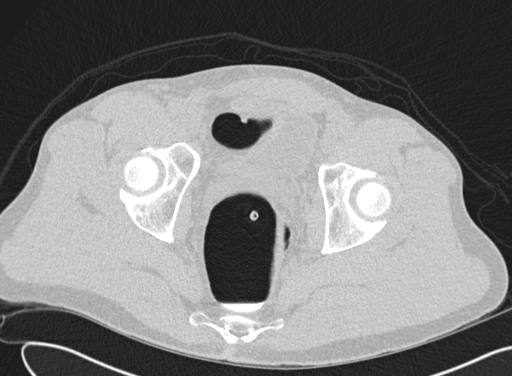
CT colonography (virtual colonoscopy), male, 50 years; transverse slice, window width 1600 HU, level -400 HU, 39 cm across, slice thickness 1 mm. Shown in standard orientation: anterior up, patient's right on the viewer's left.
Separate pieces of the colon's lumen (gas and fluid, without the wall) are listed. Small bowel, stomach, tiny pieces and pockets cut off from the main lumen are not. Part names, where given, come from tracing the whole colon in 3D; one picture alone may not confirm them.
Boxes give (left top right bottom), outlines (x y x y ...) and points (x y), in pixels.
Patient supine (lying on the back): fluid settles along the back wall.
Height: about 13 cm below the iliac crests. 2 separate pieces of colon lumen.
1. Rectum, near the midline: (204 194 275 311); 5.2 cm wide; about 5% fluid, tagged (670 HU), up to 10 mm deep, fluid at (220 299 265 311).
2. Sigmoid colon, near the midline: outline (226 113 237 115 239 120 244 124 252 120 258 124 264 124 266 122 268 126 266 125 259 132 257 139 251 144 240 148 230 147 216 139 212 132 215 119); 2.2 cm wide; gas-filled, no fluid.